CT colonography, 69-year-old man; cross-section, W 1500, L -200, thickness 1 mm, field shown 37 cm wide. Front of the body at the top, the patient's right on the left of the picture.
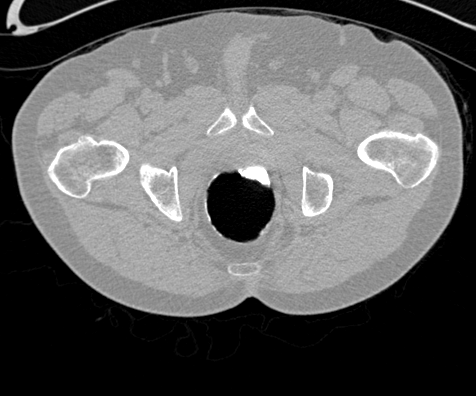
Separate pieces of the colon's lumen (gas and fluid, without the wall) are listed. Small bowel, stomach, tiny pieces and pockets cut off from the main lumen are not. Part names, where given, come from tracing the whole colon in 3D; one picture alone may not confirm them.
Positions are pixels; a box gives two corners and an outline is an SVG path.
The fluid lies against the front wall of the bowel, so the patient is prone (lying on the front).
Level: about 16 cm below the iliac crests. One piece of colon lumen.
1. Rectum, near the midline: x1=207 y1=165 x2=274 y2=241; 4.9 cm wide; fluid fills about 10%, tagged bright, near 1640 HU, up to 18 mm deep, fluid at x1=238 y1=165 x2=269 y2=187.